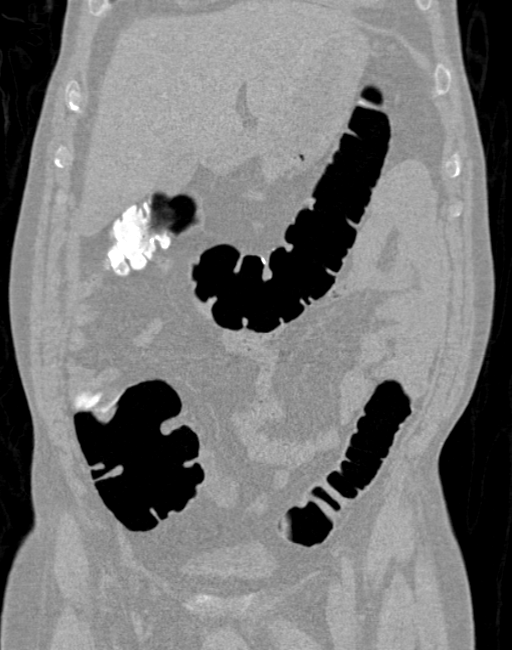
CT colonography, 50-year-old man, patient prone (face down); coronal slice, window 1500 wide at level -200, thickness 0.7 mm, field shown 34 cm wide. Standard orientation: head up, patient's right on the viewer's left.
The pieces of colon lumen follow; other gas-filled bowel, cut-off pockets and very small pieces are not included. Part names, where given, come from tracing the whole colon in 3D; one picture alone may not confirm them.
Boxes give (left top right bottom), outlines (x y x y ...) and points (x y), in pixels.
8 separate pieces of colon lumen.
Cecum, on the patient's right, at outline (154 380 168 385 180 402 176 415 159 424 159 432 167 436 184 425 195 434 197 455 181 464 184 468 198 464 203 478 181 509 170 509 166 517 160 518 150 507 149 513 157 523 150 529 132 530 116 517 95 485 97 481 121 475 123 465 116 464 93 478 92 470 106 467 101 461 88 463 74 417 77 413 90 413 97 422 107 424 127 389): 4.0 cm wide, no fluid. Upper cecum or lowest ascending colon, on the patient's right, at (79 396 99 407): 0.6 cm wide, filled with fluid, tagged bright, near 510 HU. Transverse colon, on the patient's right, at outline (156 196 167 202 179 196 189 198 194 207 192 219 181 230 170 230 166 236 168 246 156 247 142 268 115 271 108 264 107 255 115 244 112 233 115 221 127 208 132 205 144 207): 3.0 cm wide, fluid fills about 80%, tagged bright, near 570 HU, fluid at (107 198 174 272). Transverse colon near the left colic (splenic) flexure, across the midline, at outline (356 107 383 113 389 136 359 220 345 217 354 240 337 271 324 267 333 282 320 297 308 295 308 304 300 297 299 314 288 321 279 316 269 331 247 327 245 316 239 328 221 326 212 311 217 296 202 300 196 293 193 271 201 255 229 245 238 253 233 273 245 256 257 256 261 280 269 281 271 254 293 249 286 231 301 210 314 209 313 193 343 135 358 136 349 127): 3.7 cm wide, no fluid. Sigmoid colon, near the midline, at (289 502 331 546): 2.3 cm wide, gas-filled, no fluid. Sigmoid colon, on the patient's left, at (313 487 339 509): 0.5 cm wide, gas only. Sigmoid colon, on the patient's left, at outline (385 381 395 381 400 386 410 412 397 425 386 455 379 458 381 462 372 478 362 489 355 486 353 497 344 496 329 483 328 476 334 471 341 475 342 462 351 461 346 453 352 445 352 436 359 430 359 419 366 415 367 403): 2.6 cm wide, no fluid. Left colic (splenic) flexure, on the patient's left, at (362 87 381 102): 0.8 cm wide, gas-filled, no fluid.